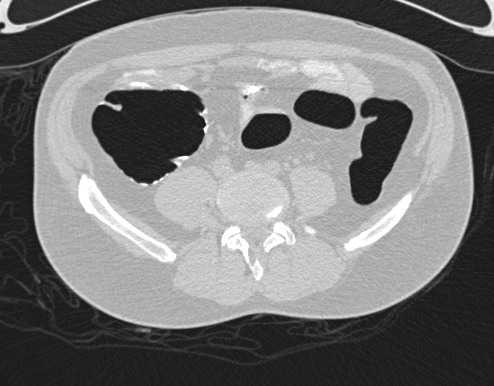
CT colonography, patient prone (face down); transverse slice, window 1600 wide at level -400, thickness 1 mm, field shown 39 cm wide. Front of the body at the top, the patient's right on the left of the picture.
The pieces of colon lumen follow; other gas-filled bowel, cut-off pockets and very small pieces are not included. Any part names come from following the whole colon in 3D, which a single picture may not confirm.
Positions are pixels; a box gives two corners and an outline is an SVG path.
Height: about 1 cm below the top of the iliac crests. Colon lumen: 5 pieces.
1. Ascending colon near the cecum, on the patient's right: x1=92 y1=83 x2=205 y2=182; 5.6 cm wide; a little fluid, contrast-tagged, about 260 HU, up to 7 mm deep, fluid at x1=173 y1=83 x2=191 y2=91.
2. Ascending colon, on the patient's right: x1=120 y1=83 x2=148 y2=88; 0.4 cm wide; 85% of it is fluid, tagged bright, near 470 HU, up to 5 mm deep, fluid at x1=125 y1=83 x2=148 y2=88.
3. Sigmoid colon, near the midline: x1=242 y1=109 x2=290 y2=148; 2.6 cm wide; a little fluid, up to 4 mm deep, fluid at x1=267 y1=109 x2=276 y2=113.
4. Sigmoid colon, on the patient's left: x1=294 y1=91 x2=354 y2=128; 2.6 cm wide; gas-filled, no fluid.
5. Junction of the sigmoid and descending colon, on the patient's left: outline M372 98L404 104L411 112V121L376 198L368 203H359L351 188L350 166L363 156L361 142L366 126L378 118L377 115L361 114L363 103Z; 3.0 cm wide; gas only.